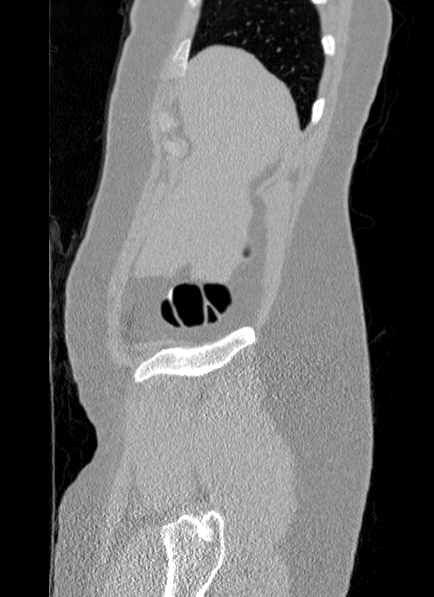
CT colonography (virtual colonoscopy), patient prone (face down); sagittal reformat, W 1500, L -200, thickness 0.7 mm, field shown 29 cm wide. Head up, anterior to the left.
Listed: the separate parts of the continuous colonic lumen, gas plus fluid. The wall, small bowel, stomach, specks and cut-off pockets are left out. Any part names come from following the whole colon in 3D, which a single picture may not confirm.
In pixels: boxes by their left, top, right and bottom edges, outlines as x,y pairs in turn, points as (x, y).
The plane lies 12 cm right of the midline. The open lumen of the colon shows in 3 places.
1. Cecum-ascending junction: (l=162, t=300, r=178, b=325); 0.6 cm wide; no fluid.
2. Cecum-ascending junction: (l=173, t=284, r=202, b=325); 1.8 cm wide; filled with gas.
3. Ascending colon: (l=204, t=284, r=230, b=311); 1.3 cm wide; gas only.